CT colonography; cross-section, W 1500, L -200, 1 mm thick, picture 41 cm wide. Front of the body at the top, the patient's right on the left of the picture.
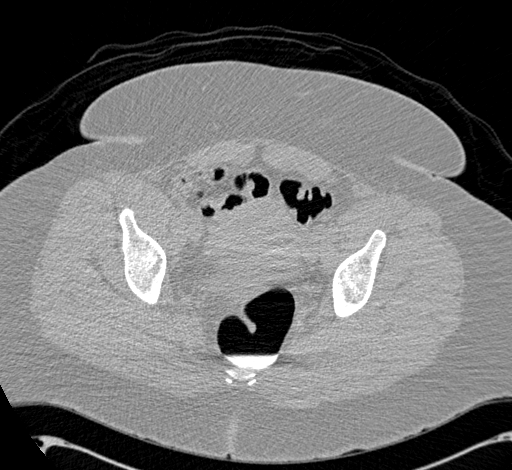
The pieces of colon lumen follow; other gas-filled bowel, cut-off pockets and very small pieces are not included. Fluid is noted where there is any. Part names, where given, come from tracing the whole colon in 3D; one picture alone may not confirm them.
Boxes give (left top right bottom), outlines (x y x y ...) and points (x y), in pixels.
Patient supine (lying on the back): fluid settles along the posterior wall.
The slice lies about 11 cm below the iliac crests. Colon lumen: 2 pieces.
1. Colon, near the midline: outline (279 290 291 295 293 311 275 359 259 370 238 367 225 356 229 350 221 351 218 343 220 324 233 316 252 336 257 325 247 314 247 304 266 292); 3.2 cm wide; about 20% fluid, tagged bright, near 750 HU, up to 15 mm deep, fluid at (225 352 277 370).
2. Colon, on the patient's left: outline (286 180 300 184 297 187 297 192 295 194 295 198 298 201 305 198 306 191 306 198 308 201 311 201 313 198 313 188 316 187 322 198 325 197 326 194 329 195 330 205 328 207 324 206 314 216 308 214 306 220 301 222 297 219 298 209 295 206 290 206 291 205 288 204 281 192 280 186); 1.3 cm wide.
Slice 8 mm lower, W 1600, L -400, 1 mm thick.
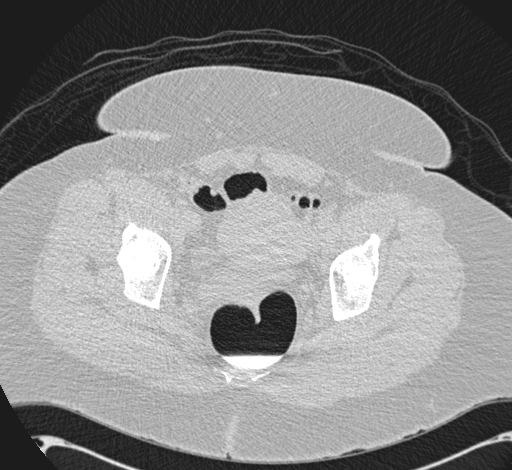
The open lumen of the colon shows in one place.
1. Colon, across the midline: (211 293 295 369); 3.7 cm wide; about 15% fluid, contrast-tagged, about 760 HU, up to 14 mm deep, fluid at (222 353 281 369).
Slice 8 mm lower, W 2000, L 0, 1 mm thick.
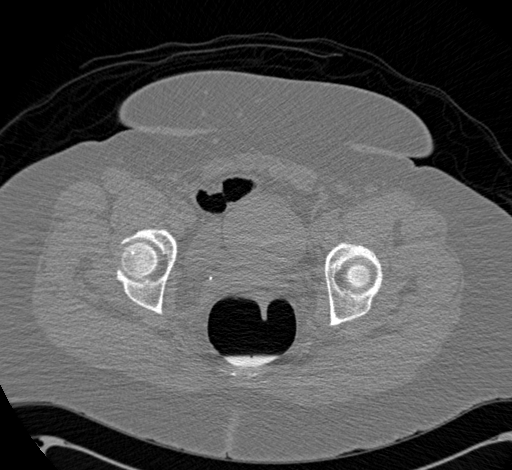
One piece of colon lumen.
1. Colon, across the midline: (208 299 295 368); 4.3 cm wide; 15% of it is fluid, tagged bright, near 650 HU, up to 13 mm deep, fluid at (224 353 279 368).